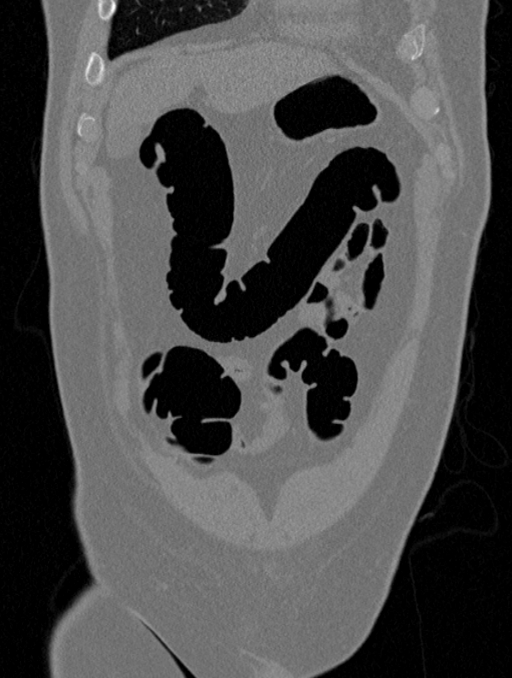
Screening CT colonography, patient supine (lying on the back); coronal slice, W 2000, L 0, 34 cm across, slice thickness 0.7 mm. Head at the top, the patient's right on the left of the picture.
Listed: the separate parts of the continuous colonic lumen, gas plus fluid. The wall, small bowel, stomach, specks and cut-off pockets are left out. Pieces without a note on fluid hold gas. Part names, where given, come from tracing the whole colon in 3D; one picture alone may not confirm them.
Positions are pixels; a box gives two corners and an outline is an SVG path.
The open lumen of the colon shows in 4 places.
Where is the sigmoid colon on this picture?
On the patient's left, outline M303 329L324 338L326 346L321 354L325 358L334 349L341 358L344 356L353 362L356 372L353 392L342 396V400L349 403L347 416L330 421L340 424V431L324 439L309 425L308 391L318 384L303 380L307 360L302 359L295 371L287 359L281 360L279 364L285 371L282 378L269 372L275 352Z, 2.7 cm wide.
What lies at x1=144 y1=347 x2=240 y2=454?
Cecum near the ascending colon, 4.1 cm wide.
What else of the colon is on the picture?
Transverse colon running into the hepatic flexure, across the midline, outline M184 108L219 136L232 183L230 229L208 247L225 252L215 306L226 298L229 283L245 291L242 277L261 261L271 262L272 243L337 155L356 147L376 149L398 182L392 200H383L373 183L376 204L368 210L351 206L352 222L306 292L269 327L240 340L206 339L170 299L167 275L178 234L167 195L175 188L157 174L166 162L161 143H154L151 166L142 162L140 148L158 119Z, 4.1 cm wide.
Ascending colon near the cecum, on the patient's right, x1=143 y1=353 x2=160 y2=376, 0.7 cm wide.